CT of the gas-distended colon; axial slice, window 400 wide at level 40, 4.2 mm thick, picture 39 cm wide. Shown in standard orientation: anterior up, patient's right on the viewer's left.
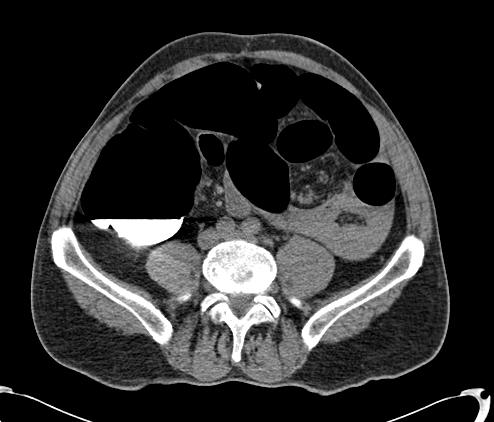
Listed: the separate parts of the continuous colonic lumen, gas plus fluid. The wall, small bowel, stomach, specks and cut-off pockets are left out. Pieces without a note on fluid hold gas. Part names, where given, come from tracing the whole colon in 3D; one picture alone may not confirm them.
Boxes give (left top right bottom), outlines (x y x y ...) and points (x y), in pixels.
Position: supine, as the fluid layers on the posterior side.
The slice lies about 2 cm below the top of the iliac crests. Colon lumen: 3 pieces.
1. Loop of colon, on the patient's right: outline (145 102 151 102 184 131 199 166 198 177 190 188 190 206 185 208 184 195 177 201 177 231 147 245 130 241 111 225 96 225 82 204 83 193 104 148 114 151 119 145 113 138 124 135 130 125 147 133 155 132 132 120); 6.8 cm wide; fluid fills about 15%, tagged (1080 HU), up to 23 mm deep, fluid at (90 217 180 245).
2. Loop of colon, near the midline: outline (224 63 242 69 254 83 261 106 274 122 270 137 261 139 193 126 159 102 158 94 165 86); 5.2 cm wide.
3. Loop of colon, near the midline: (228 142 288 209); 3.8 cm wide.
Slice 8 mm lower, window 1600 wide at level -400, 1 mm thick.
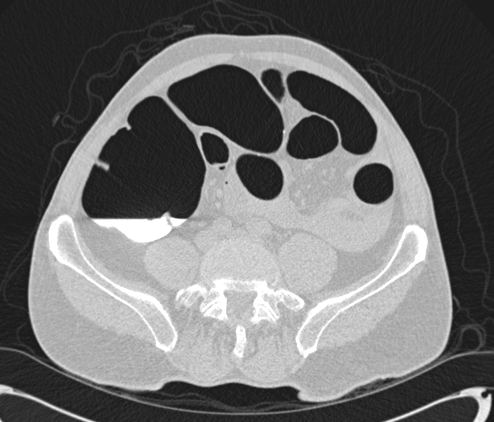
3 separate pieces of colon lumen.
1. Loop of colon, on the patient's right: (82 96 204 242); 7.3 cm wide; 15% of it is fluid, tagged bright, near 990 HU, fluid at (90 212 186 242).
2. Loop of colon, near the midline: outline (219 65 248 72 278 109 282 129 275 150 247 148 213 126 197 124 169 97 169 88 174 83); 5.1 cm wide.
3. Loop of colon, near the midline: (236 155 282 198); 3.0 cm wide.
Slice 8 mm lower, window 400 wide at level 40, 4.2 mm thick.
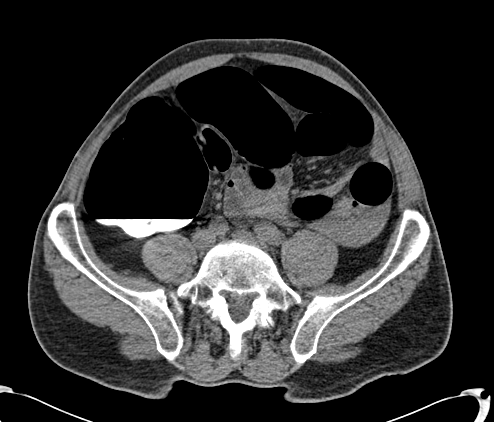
The open lumen of the colon shows in 2 places.
1. Loop of colon, on the patient's right: (85 99 207 238); 7.7 cm wide; about 10% fluid, tagged bright, near 820 HU, up to 17 mm deep, fluid at (94 217 191 238).
2. Loop of colon, across the midline: outline (221 68 246 73 287 117 291 150 282 163 266 164 248 158 216 125 194 117 182 101 178 93 184 82); 4.7 cm wide.